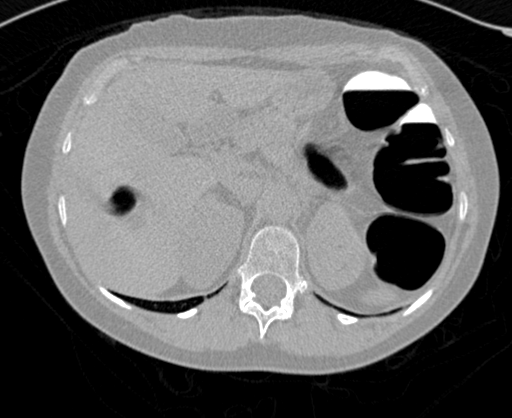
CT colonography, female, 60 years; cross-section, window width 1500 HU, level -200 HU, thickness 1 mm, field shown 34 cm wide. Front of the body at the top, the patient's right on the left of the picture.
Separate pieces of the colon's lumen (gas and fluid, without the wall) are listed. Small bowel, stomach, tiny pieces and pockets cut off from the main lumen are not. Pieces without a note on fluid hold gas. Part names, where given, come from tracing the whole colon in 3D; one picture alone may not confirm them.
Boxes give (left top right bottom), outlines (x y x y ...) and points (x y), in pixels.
Position: prone (lying on the front), as the fluid layers on the anterior side.
Level: about 14 cm above the top of the iliac crests. 4 separate pieces of colon lumen.
1. Loop of colon, on the patient's right: (113 191 133 210); 1.0 cm wide.
2. Loop of colon, on the patient's left: outline (310 148 310 150 313 150 317 154 323 156 332 164 333 167 341 175 344 182 343 184 339 186 326 184 311 170 307 155 307 150); 1.3 cm wide.
3. Loop of colon, on the patient's left: outline (366 71 404 80 416 89 417 103 430 107 441 137 437 138 435 149 444 148 444 155 410 157 400 163 447 164 448 171 435 177 450 186 451 204 446 210 403 210 387 203 376 188 375 158 389 145 386 138 402 131 401 121 411 109 384 126 367 130 355 126 345 110 344 88 351 78); 3.7 cm wide; about 20% fluid, contrast-tagged, about 750 HU, up to 15 mm deep, fluid at (344 71 416 93) and (401 103 436 125).
4. Loop of colon, on the patient's left: (367 215 444 289); 4.2 cm wide.